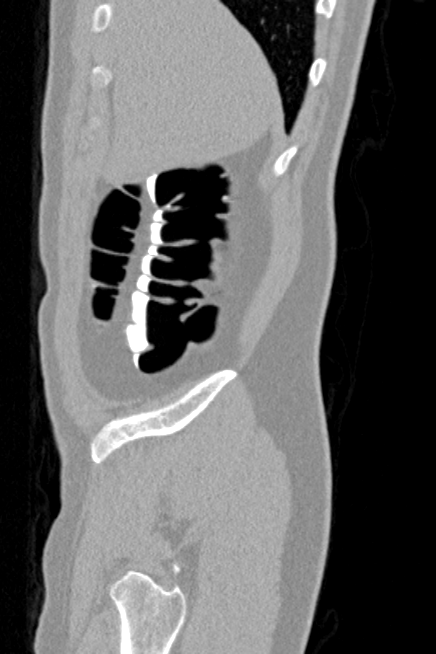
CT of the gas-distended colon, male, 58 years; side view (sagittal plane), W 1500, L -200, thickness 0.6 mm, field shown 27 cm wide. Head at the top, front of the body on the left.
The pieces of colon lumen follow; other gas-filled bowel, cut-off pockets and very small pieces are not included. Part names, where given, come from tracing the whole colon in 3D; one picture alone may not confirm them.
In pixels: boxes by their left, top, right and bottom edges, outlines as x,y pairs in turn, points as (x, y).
Patient prone (lying on the front): fluid settles along the anterior wall.
The plane lies 11 cm right of the midline. Colon lumen: 4 pieces.
1. Colonic loop: (l=91, t=250, r=127, b=284); 1.7 cm wide; filled with gas.
2. Colonic loop: (l=92, t=189, r=139, b=252); 1.9 cm wide; no fluid.
3. Colonic loop: (l=93, t=287, r=117, b=319); 1.2 cm wide; gas only.
4. Colonic loop: outline (208,166,219,166,218,177,227,183,220,197,226,211,214,214,225,235,207,241,208,276,189,281,152,275,150,280,196,289,201,296,182,300,187,307,196,304,178,320,184,323,212,305,214,327,205,340,188,340,173,363,143,371,134,363,126,333,134,324,132,298,143,294,137,282,153,245,156,210,182,210,173,204,185,195,180,191,166,203,153,203,147,179); 3.5 cm wide; about 20% fluid, tagged bright, near 1000 HU, fluid at (l=147, t=175, r=158, b=203) and outline (156,210,161,210,165,219,161,228,163,240,158,245,157,255,154,255,151,261,152,275,149,291,146,292,149,300,147,303,147,340,150,343,144,347,142,355,138,359,139,366,136,366,131,346,128,343,126,328,128,325,134,324,132,298,141,297,143,294,139,291,137,282,143,273,143,258,153,245,151,225).